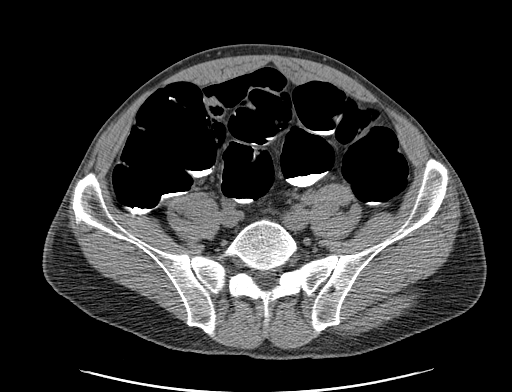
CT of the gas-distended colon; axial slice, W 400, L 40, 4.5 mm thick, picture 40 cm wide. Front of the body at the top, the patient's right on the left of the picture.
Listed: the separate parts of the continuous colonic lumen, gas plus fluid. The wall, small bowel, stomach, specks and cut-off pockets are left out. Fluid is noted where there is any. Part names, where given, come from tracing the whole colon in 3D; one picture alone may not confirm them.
Boxes give (left top right bottom), outlines (x y x y ...) and points (x y), in pixels.
The fluid lies against the posterior wall of the bowel, so the patient is supine (lying on the back).
Height: about 5 cm below the top of the iliac crests. 7 separate pieces of colon lumen.
1. Cecum near the ascending colon, on the patient's right: outline (176 83 193 85 199 91 204 131 214 149 214 160 210 171 199 176 185 165 182 171 191 181 187 189 159 193 148 210 133 211 117 194 114 172 120 166 132 177 138 176 122 155 133 129 141 133 149 130 138 122 137 114 153 94 160 90 167 101 181 110 191 107 167 90); 4.5 cm wide; under 5% fluid, tagged (680 HU), up to 7 mm deep, fluid at (192 168 210 176) and (129 205 148 212).
2. Cecum, on the patient's right: (214 123 223 137); 0.6 cm wide.
3. Sigmoid colon, near the midline: (222 142 272 198); 2.7 cm wide; gas, with bright residue at its wall.
4. Sigmoid colon, near the midline: outline (253 90 259 90 273 96 290 112 289 118 276 115 272 117 274 132 262 138 262 143 239 138 229 128 231 118 238 120 237 110 243 109 254 114 259 112 257 105 251 98); 2.2 cm wide; gas, with bright residue at its wall.
5. Sigmoid colon, on the patient's left: (281 129 332 186); 3.5 cm wide; 15% of it is fluid, tagged (1100 HU), up to 11 mm deep, fluid at (287 173 321 186).
6. Sigmoid colon, on the patient's left: outline (312 82 329 84 336 94 342 92 343 105 345 107 352 103 367 118 365 124 356 127 353 137 348 141 342 141 337 137 338 127 346 115 344 108 327 118 331 126 329 129 315 129 300 118 293 93 298 87); 3.1 cm wide.
7. Sigmoid-descending junction, on the patient's left: (343 128 407 200); 3.1 cm wide; gas, with bright residue at its wall.
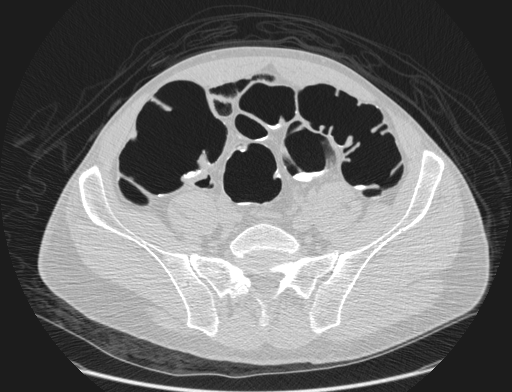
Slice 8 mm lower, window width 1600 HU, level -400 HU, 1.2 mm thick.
The open lumen of the colon shows in 8 places.
1. Cecum near the ascending colon, on the patient's right: outline (175 81 192 82 203 90 209 111 226 129 225 139 214 161 209 160 203 148 195 160 197 168 179 177 181 185 153 193 120 170 119 157 126 144 137 138 137 118 147 102 166 112 172 110 155 94); 5.0 cm wide.
2. Cecum-ascending junction, on the patient's right: outline (120 179 123 179 134 186 146 198 146 202 140 204 126 197 121 190 119 184); 1.1 cm wide.
3. Sigmoid colon, near the midline: (224 143 280 202); 3.7 cm wide; gas, with bright residue at its wall.
4. Sigmoid colon, near the midline: outline (238 115 243 115 255 121 266 131 266 134 256 138 251 138 243 134 237 128 235 123 236 117); 1.4 cm wide; gas, with bright residue at its wall.
5. Sigmoid colon, near the midline: (239 83 294 124); 2.6 cm wide; gas-filled; some tagged residue lies along the wall.
6. Sigmoid colon, on the patient's left: outline (297 121 299 123 289 131 289 134 306 129 325 138 320 142 322 145 326 145 323 152 324 165 320 170 322 172 312 175 309 180 299 180 293 177 297 174 308 172 296 164 285 144 290 125); 2.5 cm wide; 10% of it is fluid, tagged bright, near 1020 HU, up to 8 mm deep, fluid at (293 171 322 180).
7. Sigmoid colon near the descending colon, on the patient's left: outline (319 84 333 87 336 97 342 91 356 99 358 107 371 105 380 112 381 121 369 131 373 134 385 125 379 134 389 133 393 138 400 159 389 176 402 166 393 185 381 187 375 182 353 185 346 180 342 164 351 161 347 156 361 142 358 140 344 151 354 142 352 134 340 144 332 134 332 124 327 133 323 132 324 124 315 129 299 110 299 92); 3.2 cm wide; gas-filled; some tagged residue lies along the wall.
8. Sigmoid-descending junction, on the patient's left: (363 189 380 196); 0.5 cm wide.
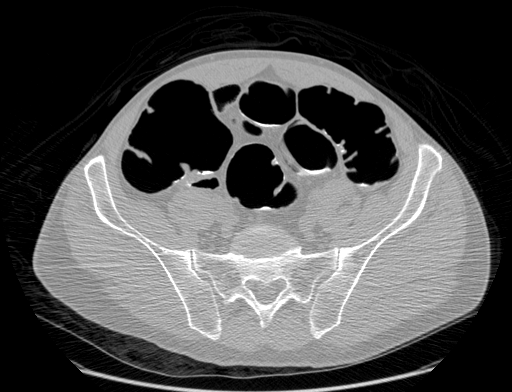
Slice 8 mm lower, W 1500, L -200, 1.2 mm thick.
6 separate pieces of colon lumen.
1. Cecum near the ascending colon, on the patient's right: outline (178 80 190 81 207 92 210 111 229 130 232 142 211 173 201 174 180 161 182 175 164 188 143 191 125 177 123 154 128 150 152 163 145 151 129 143 129 137 142 113 155 111 148 103 154 93); 5.1 cm wide; a little fluid, contrast-tagged, about 540 HU, up to 4 mm deep, fluid at (199 170 211 174).
2. Sigmoid colon, near the midline: (226 144 295 207); 3.7 cm wide; gas-filled; some tagged residue lies along the wall.
3. Sigmoid colon, near the midline: (240 82 295 123); 3.1 cm wide; gas-filled; some tagged residue lies along the wall.
4. Sigmoid colon, near the midline: (244 122 260 134); 0.6 cm wide.
5. Sigmoid colon, on the patient's left: (284 125 336 169); 2.8 cm wide.
6. Sigmoid colon near the descending colon, on the patient's left: outline (315 86 325 87 327 94 332 88 350 96 355 106 364 102 381 110 385 124 373 132 378 134 389 129 384 136 390 138 395 150 389 164 397 161 390 177 369 183 356 182 348 176 357 169 345 164 358 151 344 158 345 139 336 142 323 127 317 127 299 111 300 91); 3.0 cm wide; gas-filled; some tagged residue lies along the wall.